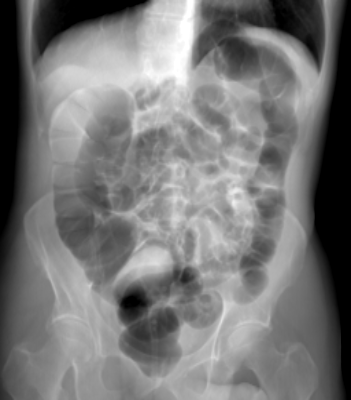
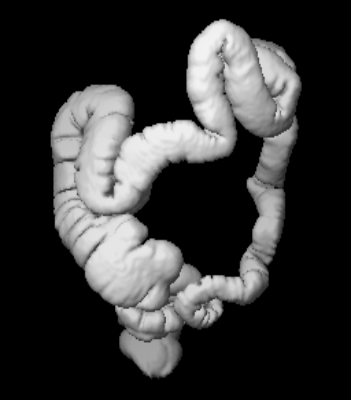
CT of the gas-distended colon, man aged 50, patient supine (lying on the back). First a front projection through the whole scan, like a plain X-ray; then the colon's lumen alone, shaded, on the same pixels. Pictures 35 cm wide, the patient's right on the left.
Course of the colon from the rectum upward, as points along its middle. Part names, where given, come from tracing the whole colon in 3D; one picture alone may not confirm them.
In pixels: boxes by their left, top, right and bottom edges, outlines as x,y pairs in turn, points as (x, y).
Rectum: (163, 369) to (162, 346) to (143, 313) to (140, 297).
Rectosigmoid region: (140, 297) to (171, 289) to (192, 284).
Sigmoid colon: (192, 284) to (158, 283) to (129, 292) to (130, 310) to (152, 324) to (176, 317) to (205, 303) to (204, 320) to (187, 302) to (221, 287) to (253, 286) to (250, 270) to (256, 256).
Sigmoid-descending junction: (256, 256) to (268, 230) to (270, 203) to (261, 192).
Descending colon: (261, 192) to (272, 167) to (280, 140) to (277, 105) to (282, 76).
Left colic (splenic) flexure: (282, 76) to (256, 57) to (232, 54).
Transverse colon: (232, 54) to (247, 62) to (280, 83) to (280, 116) to (254, 111) to (243, 78) to (232, 41) to (205, 50) to (206, 89) to (224, 124) to (205, 148) to (167, 144) to (139, 172) to (119, 204) to (98, 185) to (104, 146) to (114, 119).
Hepatic flexure: (114, 119) to (93, 112) to (71, 130).
Ascending colon: (71, 130) to (72, 169) to (79, 201) to (83, 234) to (112, 247) to (116, 254).
Cecum-ascending junction: (116, 254) to (148, 261).
Cecum: (148, 261) to (146, 263).
Length along the centre, lowest rectum to cecum: 193 cm. Lumen volume: 1,850 mL gas, 240 mL fluid. Most fluid lies in the ascending colon (90 mL). Widest in the ascending colon, 4.6 cm. The splenic flexure is 13 cm and the hepatic flexure 7 cm above the top of the iliac crests.